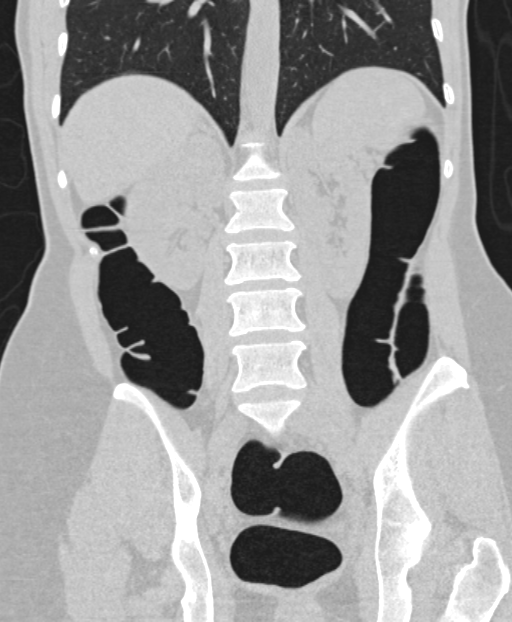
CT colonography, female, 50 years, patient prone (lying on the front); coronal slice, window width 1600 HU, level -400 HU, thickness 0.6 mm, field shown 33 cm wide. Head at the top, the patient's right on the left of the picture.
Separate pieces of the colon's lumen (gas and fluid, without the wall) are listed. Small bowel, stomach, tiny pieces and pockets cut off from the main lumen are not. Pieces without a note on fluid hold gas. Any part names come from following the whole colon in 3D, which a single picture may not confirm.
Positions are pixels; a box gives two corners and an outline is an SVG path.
The open lumen of the colon shows in 8 places.
1. Right colic (hepatic) flexure, on the patient's right: x1=82 y1=206 x2=117 y2=227; 1.3 cm wide.
2. Right colic (hepatic) flexure, on the patient's right: x1=86 y1=231 x2=125 y2=250; 1.1 cm wide.
3. Ascending colon near the cecum, on the patient's right: outline M125 248H131L136 261L151 273V282H160L177 296L179 308L196 332L202 351V373L199 387L186 391L194 396L187 407H178L152 388L132 381L122 367L125 352L138 360L151 359L148 353L131 350L143 346L144 339L121 345L118 333L129 327L112 328L99 297L103 257Z; 3.6 cm wide.
4. Right colic (hepatic) flexure, on the patient's right: x1=111 y1=199 x2=123 y2=213; 0.6 cm wide.
5. Rectum: x1=230 y1=526 x2=340 y2=587; 3.7 cm wide.
6. Sigmoid colon near the rectum, on the patient's left: x1=232 y1=442 x2=341 y2=520; 3.9 cm wide.
7. Descending colon near the sigmoid colon, on the patient's left: outline M421 129L433 136L437 147V199L413 255L397 257L406 267L392 306V322L385 339L374 338L376 343L389 346L386 367L391 372L393 387L375 404L361 405L352 398L346 384L343 346L348 310L370 258L373 180L379 169L393 168L385 162L388 155L402 144L414 143L417 140L413 135Z; 4.1 cm wide.
8. Sigmoid colon near the descending colon, on the patient's left: x1=395 y1=276 x2=428 y2=376; 2.0 cm wide.